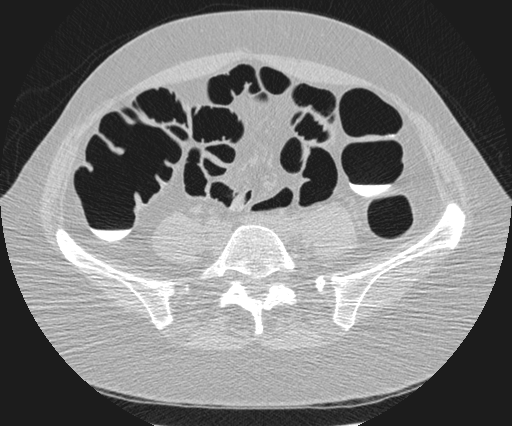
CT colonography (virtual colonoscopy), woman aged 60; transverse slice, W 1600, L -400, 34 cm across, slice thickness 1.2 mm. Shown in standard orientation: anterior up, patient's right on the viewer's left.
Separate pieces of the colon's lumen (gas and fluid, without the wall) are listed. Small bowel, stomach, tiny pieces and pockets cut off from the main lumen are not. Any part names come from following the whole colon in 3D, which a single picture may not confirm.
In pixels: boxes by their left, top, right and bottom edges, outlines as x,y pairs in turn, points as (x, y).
The fluid lies against the back wall of the bowel, so the patient is supine (face up).
Level: about 2 cm below the top of the iliac crests. 5 separate pieces of colon lumen.
| Part | Side | Place | Width | Content |
| --- | --- | --- | --- | --- |
| cecum near the ascending colon | on the patient's right | outline (113,112,128,125,138,121,159,128,176,143,180,155,175,162,163,160,171,168,170,176,164,180,154,174,159,188,146,202,138,191,133,192,134,218,129,231,120,238,104,239,92,230,74,179,81,167,90,173,94,169,86,159,94,135,112,153,120,156,125,152,99,130,103,117) | 3.5 cm | fluid fills about 5%, contrast-tagged, about 1050 HU, up to 9 mm deep, fluid at (l=92, t=227, r=129, b=239) |
| cecum | on the patient's right | (l=170, t=126, r=187, b=139) | 0.5 cm | filled with gas |
| transverse colon | on the patient's left | (l=340, t=89, r=401, b=136) | 2.9 cm | filled with gas |
| transverse colon | on the patient's left | (l=342, t=141, r=402, b=195) | 3.4 cm | 15% of it is fluid, tagged bright, near 1270 HU, up to 9 mm deep, fluid at (l=350, t=182, r=390, b=195) |
| sigmoid-descending junction | on the patient's left | (l=368, t=196, r=412, b=237) | 2.6 cm | no fluid |